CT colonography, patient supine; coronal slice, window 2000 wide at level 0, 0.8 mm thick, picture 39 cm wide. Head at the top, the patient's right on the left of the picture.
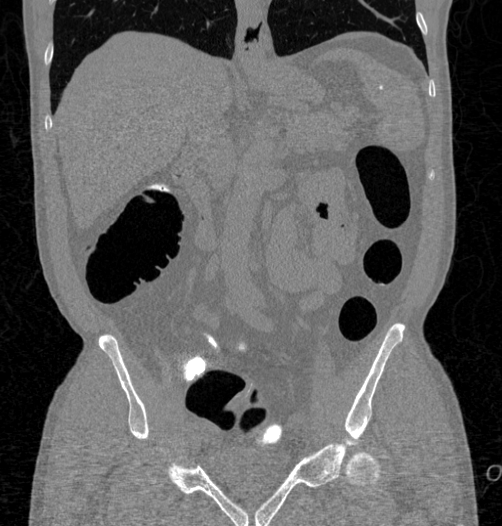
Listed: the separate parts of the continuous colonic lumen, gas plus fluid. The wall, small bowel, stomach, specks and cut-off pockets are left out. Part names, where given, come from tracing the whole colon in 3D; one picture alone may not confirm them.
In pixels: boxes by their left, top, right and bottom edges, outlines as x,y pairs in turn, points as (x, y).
8 separate pieces of colon lumen.
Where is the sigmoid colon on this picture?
On the patient's right, outline (216,370,234,375,244,383,244,386,222,407,223,411,233,414,233,424,228,429,199,416,186,405,190,387,208,376,207,372), 2.9 cm wide, gas only; near the midline, (l=241, t=408, r=264, b=429), 1.3 cm wide, gas only; near the midline, (l=259, t=424, r=281, b=444), 1.2 cm wide, fluid-filled, almost no gas, contrast-tagged, about 1220 HU.
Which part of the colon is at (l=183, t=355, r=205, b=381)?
Cecum, 1.6 cm wide, fluid-filled, almost no gas, contrast-tagged, about 2320 HU.
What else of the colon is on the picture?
Ascending colon, on the patient's right, outline (147,190,168,193,177,203,182,215,176,233,177,252,172,258,164,255,168,261,165,266,154,266,158,275,150,280,139,276,139,282,132,281,135,288,129,294,114,302,103,302,94,297,88,285,89,258,97,249,99,237,135,196,140,195,148,204,156,202,144,192), 4.7 cm wide, gas, with bright residue at its wall.
Sigmoid-descending junction, on the patient's left, (l=339, t=297, r=375, b=340), 2.8 cm wide, gas only.
Descending colon, on the patient's left, (l=356, t=146, r=409, b=227), 3.4 cm wide, filled with gas.
Descending colon, on the patient's left, (l=364, t=240, r=401, b=282), 2.8 cm wide, filled with gas.